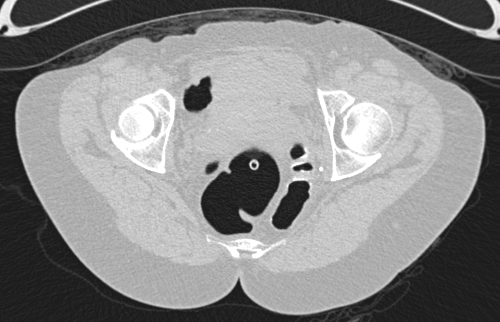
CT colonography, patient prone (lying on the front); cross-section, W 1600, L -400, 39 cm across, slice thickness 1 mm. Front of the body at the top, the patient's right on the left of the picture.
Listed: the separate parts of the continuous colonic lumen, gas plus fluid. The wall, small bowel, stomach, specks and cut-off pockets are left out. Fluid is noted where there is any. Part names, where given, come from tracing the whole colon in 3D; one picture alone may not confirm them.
Pixels: a box is [left, top, right, bottom], an outline [x, y, x, y, ...], a point [x, y].
The slice lies about 12 cm below the top of the iliac crests. The open lumen of the colon shows in 3 places.
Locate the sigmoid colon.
On the patient's left, outline [297, 181, 304, 181, 307, 183, 308, 196, 302, 203, 299, 211, 290, 224, 285, 228, 279, 228, 274, 225, 273, 216, 282, 199, 288, 193, 289, 185], 1.6 cm wide, gas, with bright residue at its wall; on the patient's left, [291, 145, 303, 158], 0.8 cm wide, gas-filled; some tagged residue lies along the wall.
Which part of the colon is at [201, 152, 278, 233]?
Rectum near the sigmoid colon, 3.7 cm wide.